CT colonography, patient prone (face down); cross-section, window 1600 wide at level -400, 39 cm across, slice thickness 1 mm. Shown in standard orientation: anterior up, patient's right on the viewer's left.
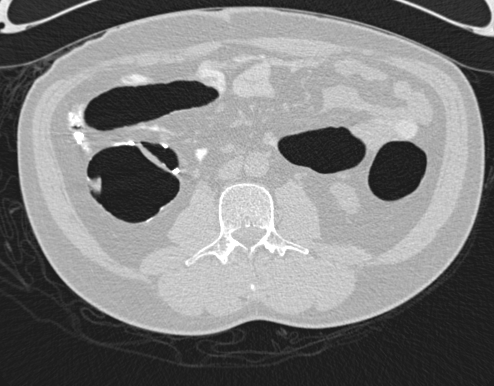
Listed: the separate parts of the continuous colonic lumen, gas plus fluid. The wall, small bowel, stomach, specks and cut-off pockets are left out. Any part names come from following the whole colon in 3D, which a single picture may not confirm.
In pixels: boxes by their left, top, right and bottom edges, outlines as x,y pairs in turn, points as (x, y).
Height: about 4 cm above the top of the iliac crests. The open lumen of the colon shows in 5 places.
Transverse colon, on the patient's right, at outline (176,81,196,81,214,89,217,95,198,106,174,109,151,119,110,129,98,129,86,122,85,111,89,103,101,94,120,87,135,88): 3.0 cm wide, gas, with bright residue at its wall. Ascending colon, on the patient's right, at (l=88, t=146, r=178, b=222): 5.0 cm wide, gas-filled; some tagged residue lies along the wall. Ascending colon, on the patient's right, at outline (141,142,149,143,152,145,159,145,164,149,168,148,176,156,177,165,170,169,163,161,160,160): 1.1 cm wide, gas-filled; some tagged residue lies along the wall. Sigmoid colon, on the patient's left, at (l=278, t=127, r=364, b=172): 3.5 cm wide, filled with gas. Descending colon, on the patient's left, at (l=369, t=142, r=425, b=199): 3.9 cm wide, gas-filled, no fluid.